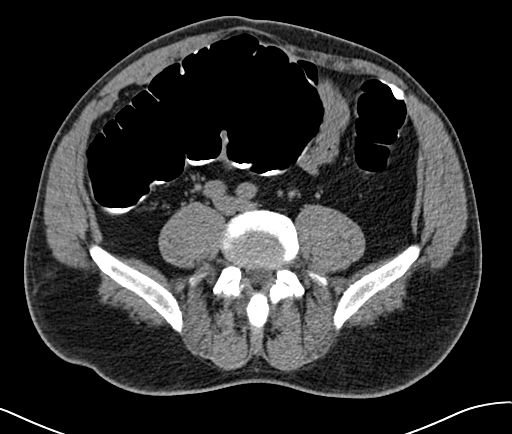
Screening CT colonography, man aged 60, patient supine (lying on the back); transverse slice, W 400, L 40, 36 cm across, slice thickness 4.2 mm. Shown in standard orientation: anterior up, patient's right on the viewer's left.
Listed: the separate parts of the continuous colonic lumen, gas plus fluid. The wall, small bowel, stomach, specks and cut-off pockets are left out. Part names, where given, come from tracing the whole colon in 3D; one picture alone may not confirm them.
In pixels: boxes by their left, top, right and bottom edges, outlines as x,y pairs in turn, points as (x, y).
The slice lies about 1 cm below the top of the iliac crests. The open lumen of the colon shows in 2 places.
Colon, across the midline, at outline (243,35,257,43,251,57,261,47,278,49,315,91,320,116,295,159,271,175,252,169,254,161,236,166,223,127,213,160,192,164,185,150,180,172,163,183,153,178,131,208,103,208,89,152,99,135,108,137,107,124,113,121,122,131,117,115,128,106,135,111,133,99,142,92,161,102,149,88,157,76,174,65,183,76,186,58): 6.6 cm wide, a little fluid, tagged (460 HU), up to 6 mm deep, fluid at (l=231, t=158, r=251, b=167), (l=188, t=159, r=211, b=164), (l=261, t=167, r=283, b=175) and (l=103, t=205, r=132, b=212). Colon, on the patient's left, at (l=358, t=81, r=405, b=170): 2.8 cm wide, gas-filled; some tagged residue lies along the wall.
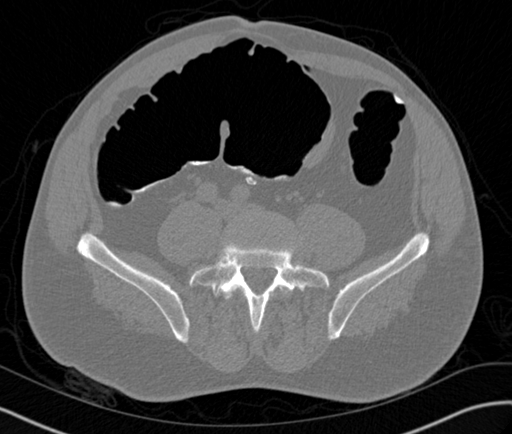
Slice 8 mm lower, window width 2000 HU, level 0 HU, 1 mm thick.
Colon lumen: 2 pieces.
Colon, across the midline, at outline (243,38,253,43,247,50,249,56,260,45,279,51,287,63,295,62,317,85,329,106,320,139,301,158,298,169,287,178,274,179,251,169,243,172,230,168,224,159,230,124,222,119,214,158,204,164,187,160,174,173,157,179,143,191,124,187,130,199,121,206,108,204,99,188,98,160,110,129,121,128,118,120,128,109,135,110,134,104,140,97,147,95,157,102,151,89,166,74,180,74,189,61): 6.8 cm wide, under 5% fluid, tagged (440 HU), up to 6 mm deep, fluid at (l=190, t=160, r=208, b=164), (l=229, t=165, r=250, b=172), (l=273, t=174, r=288, b=179), (l=135, t=181, r=156, b=192) and (l=107, t=200, r=122, b=206). Colon, on the patient's left, at (l=349, t=91, r=404, b=184): 2.8 cm wide, gas, with bright residue at its wall.
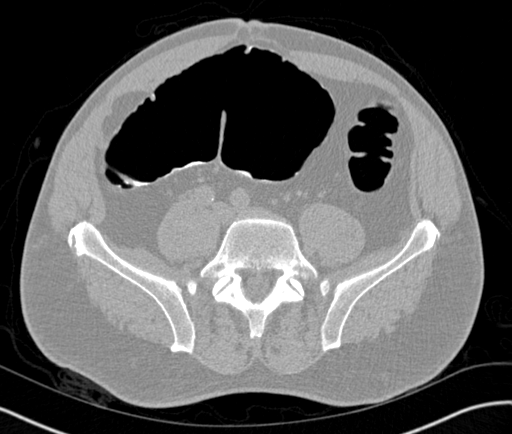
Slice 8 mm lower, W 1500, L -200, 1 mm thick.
Colon lumen: 3 pieces.
Colon, across the midline, at outline (242,45,246,55,255,48,292,64,317,82,332,102,334,114,325,135,291,176,258,178,250,172,237,173,228,166,221,155,227,121,224,109,220,112,216,154,203,164,174,166,144,185,134,185,129,175,108,164,106,153,111,141,147,98,151,102,156,100,155,91,160,85,201,60): 7.0 cm wide, a little fluid, tagged (510 HU), up to 6 mm deep, fluid at (l=185, t=161, r=202, b=167), (l=235, t=169, r=249, b=175) and (l=130, t=177, r=148, b=185). Colon, on the patient's right, at (l=106, t=169, r=127, b=187): 0.6 cm wide, gas-filled, no fluid. Colon, on the patient's left, at (l=348, t=107, r=397, b=191): 2.3 cm wide, no fluid.